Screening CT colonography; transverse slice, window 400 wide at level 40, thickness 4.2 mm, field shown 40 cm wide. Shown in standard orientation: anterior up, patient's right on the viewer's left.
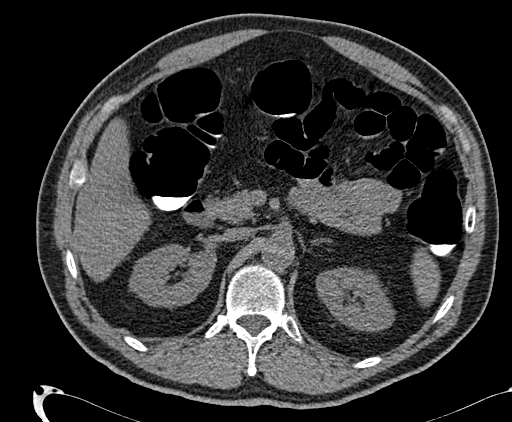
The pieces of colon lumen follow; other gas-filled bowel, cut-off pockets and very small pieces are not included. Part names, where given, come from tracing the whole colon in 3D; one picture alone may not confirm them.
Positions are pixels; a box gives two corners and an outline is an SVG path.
Position: supine (lying on the back), as the fluid layers on the posterior side.
Level: about 15 cm above the iliac crests. Colon lumen: 7 pieces.
Right colic (hepatic) flexure, on the patient's right, at outline M172 129L182 130L205 147L207 158L200 164L201 174L195 179L189 197L179 207L163 209L155 203L156 191L152 187L145 191L138 184L132 160L141 153L144 165L149 167L154 152L145 147L146 142L150 137L159 138Z: 3.8 cm wide, about 10% fluid, tagged (1000 HU), up to 12 mm deep, fluid at x1=154 y1=194 x2=189 y2=209. Transverse colon, on the patient's right, at x1=143 y1=96 x2=160 y2=119: 1.1 cm wide, no fluid. Transverse colon near the right colic (hepatic) flexure, on the patient's right, at x1=159 y1=69 x2=219 y2=120: 3.2 cm wide, gas-filled, no fluid. Right colic (hepatic) flexure, on the patient's right, at x1=191 y1=127 x2=213 y2=143: 0.5 cm wide, filled with gas. Right colic (hepatic) flexure, on the patient's right, at x1=199 y1=114 x2=220 y2=133: 1.2 cm wide, no fluid. Transverse colon, near the midline, at x1=256 y1=61 x2=309 y2=113: 3.4 cm wide, gas, with bright residue at its wall. Descending colon, on the patient's left, at x1=408 y1=171 x2=460 y2=252: 3.6 cm wide, 5% of it is fluid, contrast-tagged, about 490 HU, up to 8 mm deep, fluid at x1=431 y1=243 x2=454 y2=252.